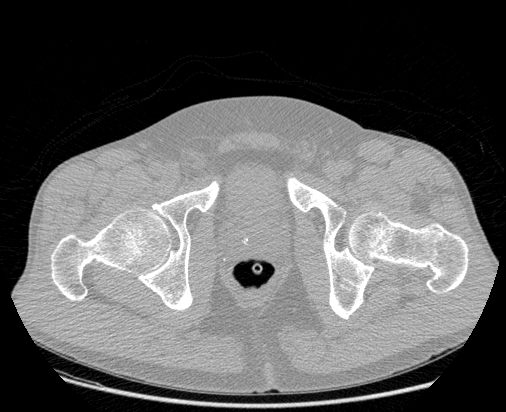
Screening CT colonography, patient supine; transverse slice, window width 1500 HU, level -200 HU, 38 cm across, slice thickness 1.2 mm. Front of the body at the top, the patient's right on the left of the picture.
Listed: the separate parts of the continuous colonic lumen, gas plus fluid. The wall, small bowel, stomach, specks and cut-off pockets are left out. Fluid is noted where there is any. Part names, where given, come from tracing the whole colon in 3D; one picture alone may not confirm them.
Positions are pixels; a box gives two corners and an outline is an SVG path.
Height: about 17 cm below the top of the iliac crests. Colon lumen: one piece.
1. Rectum, near the midline: outline M250 261H252L253 263L250 267L251 272L255 275H260L262 273V262L270 264L273 268V271L270 276L265 282L261 283L259 286L252 284L244 286L236 278L234 274L235 267L238 264L241 262L246 263Z; 1.3 cm wide.
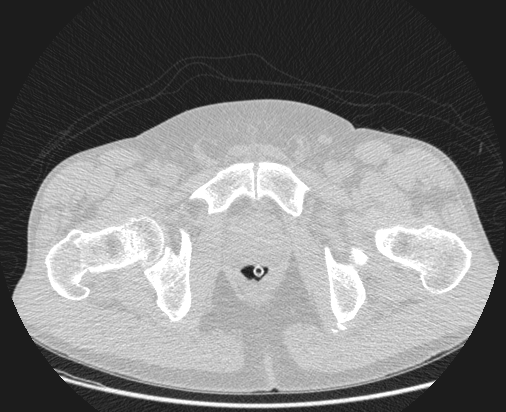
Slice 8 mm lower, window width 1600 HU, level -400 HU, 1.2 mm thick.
One piece of colon lumen.
1. Rectum, near the midline: x1=241 y1=266 x2=255 y2=277; 0.7 cm wide.